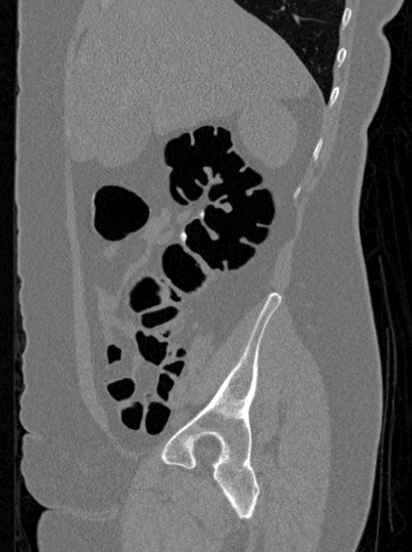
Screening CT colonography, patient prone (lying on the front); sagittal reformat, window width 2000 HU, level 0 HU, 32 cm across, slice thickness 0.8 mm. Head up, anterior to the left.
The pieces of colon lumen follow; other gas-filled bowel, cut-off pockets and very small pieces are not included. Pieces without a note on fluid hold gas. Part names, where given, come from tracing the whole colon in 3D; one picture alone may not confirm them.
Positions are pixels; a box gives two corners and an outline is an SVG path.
The plane lies 8 cm right of the midline. 5 separate pieces of colon lumen.
Transverse colon at x1=95 y1=185 x2=148 y2=240: 3.5 cm wide. Cecum at x1=131 y1=278 x2=159 y2=311: 1.9 cm wide. Cecum at outline M171 306L176 309V312L172 318L167 321L152 327H147L142 323L143 314L156 312Z: 1.1 cm wide. Cecum near the ascending colon at outline M176 244L192 257L195 261L194 265L198 266L204 275V279L200 284L188 291L175 285L163 268V255L166 249Z: 2.3 cm wide. Stretch from the right colic (hepatic) flexure to the upper cecum or lowest ascending colon at outline M205 126L214 136L219 127L228 131L231 145L225 152L243 162L238 171L249 168L261 177L244 194L266 189L273 205L269 223H255L267 229L263 240L238 239L254 251L235 268L226 259L222 268L211 267L186 243V226L195 219L212 241L220 238L204 218L209 205L225 213L233 209L220 202L227 194L209 197L212 186L224 181L221 174L214 176L204 165L207 181L193 179L202 190L194 200L176 185L185 204L171 193L167 143L188 133L192 146L194 131Z: 2.5 cm wide, gas, with bright residue at its wall.